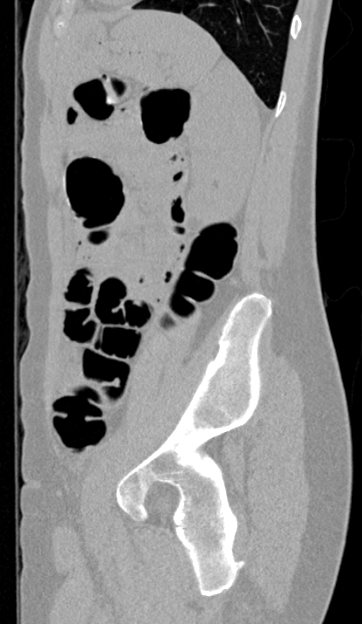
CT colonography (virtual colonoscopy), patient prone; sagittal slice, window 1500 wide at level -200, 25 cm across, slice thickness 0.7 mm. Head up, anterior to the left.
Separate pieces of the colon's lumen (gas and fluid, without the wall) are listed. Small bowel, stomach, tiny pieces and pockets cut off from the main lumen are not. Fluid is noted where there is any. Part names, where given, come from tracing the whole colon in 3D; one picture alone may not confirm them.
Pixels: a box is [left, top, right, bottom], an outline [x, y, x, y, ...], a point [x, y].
The plane lies 7 cm left of the midline. The open lumen of the colon shows in 6 places.
Sigmoid colon at outline [87, 388, 97, 396, 96, 401, 88, 397, 87, 402, 97, 407, 101, 413, 100, 416, 85, 415, 83, 419, 87, 423, 101, 420, 105, 429, 96, 443, 87, 444, 79, 450, 78, 447, 68, 446, 63, 442, 54, 425, 54, 418, 64, 419, 68, 413, 55, 410, 53, 405, 56, 400, 77, 396, 78, 391]: 2.0 cm wide. Transverse colon at [63, 158, 123, 227]: 3.5 cm wide, a trace of fluid. Left colic (splenic) flexure at outline [93, 80, 100, 81, 105, 94, 104, 102, 107, 105, 111, 105, 113, 108, 110, 114, 105, 118, 96, 118, 89, 115, 82, 105, 75, 99, 75, 89, 79, 85]: 1.9 cm wide. Transverse colon at [90, 232, 105, 243]: 0.8 cm wide. Descending colon at [141, 89, 189, 143]: 3.0 cm wide. Descending colon near the sigmoid colon at outline [218, 224, 227, 224, 235, 231, 232, 238, 236, 251, 231, 267, 220, 278, 192, 269, 193, 274, 210, 281, 213, 288, 208, 298, 202, 300, 182, 294, 193, 309, 181, 315, 172, 308, 171, 301, 186, 268, 192, 245, 203, 229]: 2.9 cm wide.